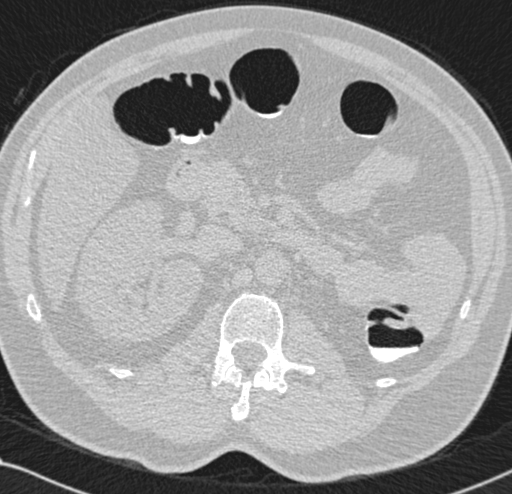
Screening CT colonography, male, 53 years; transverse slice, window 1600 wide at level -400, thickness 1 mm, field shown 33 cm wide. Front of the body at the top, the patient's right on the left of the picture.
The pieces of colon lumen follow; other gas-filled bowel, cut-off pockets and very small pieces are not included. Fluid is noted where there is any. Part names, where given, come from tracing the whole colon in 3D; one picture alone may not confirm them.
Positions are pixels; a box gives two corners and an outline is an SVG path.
Position: supine (face up), as the fluid layers on the back side.
Level: about 9 cm above the iliac crests. Colon lumen: 5 pieces.
1. Hepatic flexure running into the ascending colon, on the patient's right: x1=114 y1=73 x2=229 y2=144; 3.4 cm wide; about 5% fluid, tagged (570 HU), up to 8 mm deep, fluid at x1=176 y1=132 x2=208 y2=143.
2. Transverse colon near the hepatic flexure, near the midline: x1=230 y1=49 x2=298 y2=117; 3.6 cm wide; a little fluid, tagged bright, near 570 HU, up to 4 mm deep, fluid at x1=258 y1=111 x2=279 y2=117.
3. Transverse colon, on the patient's left: x1=341 y1=81 x2=395 y2=133; 3.0 cm wide.
4. Descending colon, on the patient's left: x1=369 y1=309 x2=401 y2=320; 0.6 cm wide.
5. Descending colon, on the patient's left: x1=369 y1=324 x2=422 y2=361; 2.1 cm wide; fluid fills about 35%, tagged bright, near 640 HU, up to 11 mm deep, fluid at x1=370 y1=344 x2=417 y2=361.